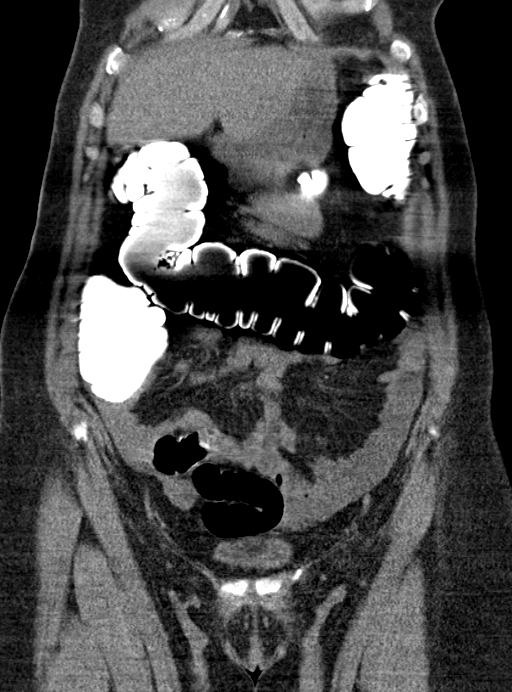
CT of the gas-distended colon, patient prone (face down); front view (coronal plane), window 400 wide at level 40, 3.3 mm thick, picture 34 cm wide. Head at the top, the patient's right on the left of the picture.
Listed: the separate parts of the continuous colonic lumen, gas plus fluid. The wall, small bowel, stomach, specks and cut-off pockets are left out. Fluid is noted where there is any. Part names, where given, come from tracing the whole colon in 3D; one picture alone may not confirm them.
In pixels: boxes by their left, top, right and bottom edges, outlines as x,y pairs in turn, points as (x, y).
Colon lumen: 4 pieces.
1. Colon, on the patient's right: (l=79, t=276, r=166, b=400); 5.3 cm wide; fluid-filled, almost no gas, tagged bright, near 760 HU.
2. Colon, across the midline: outline (159,141,184,146,201,171,206,194,199,209,203,224,195,246,220,243,236,253,256,249,307,266,322,283,335,282,349,288,355,285,349,270,351,260,361,248,374,244,401,266,409,281,413,307,404,323,388,336,378,336,338,354,281,343,271,333,239,325,223,326,212,319,172,312,155,303,153,294,135,284,120,262,120,251,130,235,136,212,132,201,121,201,113,195,112,184,131,154); 5.0 cm wide; both gas and fluid.
3. Colon, on the patient's left: (l=298, t=171, r=324, b=194); 1.2 cm wide; fluid-filled, almost no gas, tagged (830 HU).
4. Colon, on the patient's left: (l=343, t=74, r=416, b=203); 4.3 cm wide; filled with fluid, tagged (720 HU).